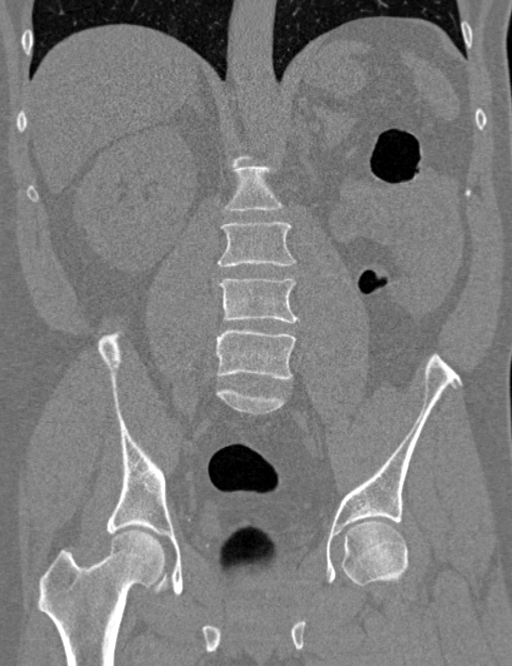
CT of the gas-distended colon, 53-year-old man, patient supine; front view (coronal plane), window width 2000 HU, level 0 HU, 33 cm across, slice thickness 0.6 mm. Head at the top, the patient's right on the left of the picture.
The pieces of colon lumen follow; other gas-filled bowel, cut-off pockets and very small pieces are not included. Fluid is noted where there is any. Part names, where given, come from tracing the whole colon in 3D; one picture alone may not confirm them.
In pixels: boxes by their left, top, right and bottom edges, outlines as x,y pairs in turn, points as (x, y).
The open lumen of the colon shows in 4 places.
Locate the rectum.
Near the midline, outline (244,530,255,530,260,533,266,540,264,541,269,542,269,544,264,544,260,546,259,549,263,550,266,547,265,546,267,546,268,549,265,551,266,552,262,552,262,550,257,551,260,550,256,549,254,554,257,555,252,557,246,556,244,559,242,556,238,559,236,556,234,559,231,556,230,559,232,560,227,561,227,558,224,556,226,554,224,551,226,543,228,543,237,532), 1.6 cm wide.
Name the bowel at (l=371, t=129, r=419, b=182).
Descending colon, 2.8 cm wide.
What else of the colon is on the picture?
Upper rectum or lowest sigmoid colon, near the midline, (l=209, t=444, r=276, b=491), 2.8 cm wide.
Descending colon, on the patient's left, (l=359, t=270, r=385, b=293), 1.0 cm wide.